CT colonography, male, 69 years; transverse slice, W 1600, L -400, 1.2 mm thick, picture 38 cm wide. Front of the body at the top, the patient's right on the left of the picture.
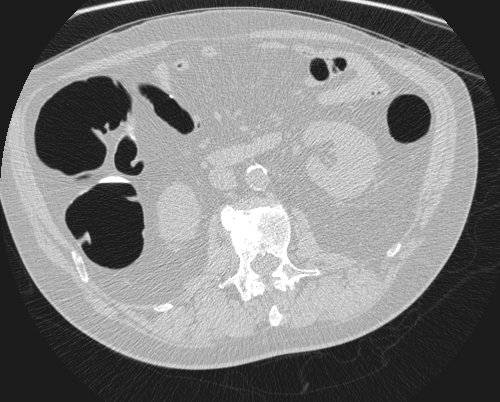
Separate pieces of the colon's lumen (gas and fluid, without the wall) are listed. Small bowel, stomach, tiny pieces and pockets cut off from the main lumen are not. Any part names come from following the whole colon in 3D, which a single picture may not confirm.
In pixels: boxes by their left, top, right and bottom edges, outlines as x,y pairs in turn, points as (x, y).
Position: prone (lying on the front), as the fluid layers on the front side.
Level: about 6 cm above the iliac crests. 3 separate pieces of colon lumen.
1. Transverse colon, on the patient's right: (l=35, t=77, r=130, b=174); 4.4 cm wide; gas-filled, no fluid.
2. Ascending colon, on the patient's right: (l=66, t=176, r=143, b=268); 4.1 cm wide; about 5% fluid, tagged bright, near 1100 HU, up to 6 mm deep, fluid at (l=99, t=176, r=127, b=183).
3. Descending colon, on the patient's left: (l=388, t=95, r=430, b=142); 3.2 cm wide; filled with gas.